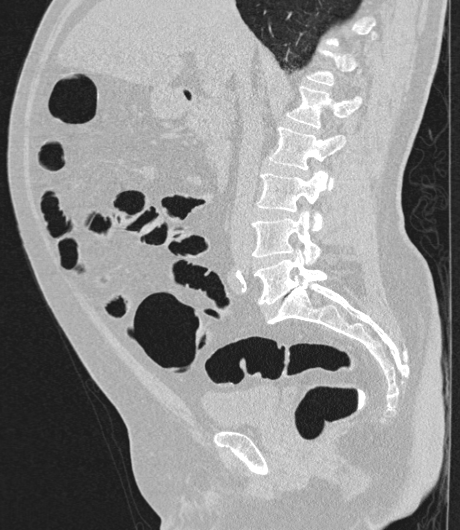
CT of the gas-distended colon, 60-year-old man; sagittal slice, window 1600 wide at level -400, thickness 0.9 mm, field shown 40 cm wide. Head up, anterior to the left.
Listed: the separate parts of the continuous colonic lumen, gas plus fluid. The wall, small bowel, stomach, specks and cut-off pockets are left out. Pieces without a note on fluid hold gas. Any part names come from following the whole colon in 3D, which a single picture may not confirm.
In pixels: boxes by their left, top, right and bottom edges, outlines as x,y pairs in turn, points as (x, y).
Position: supine (face up), as the fluid layers on the posterior side.
The plane lies 1 cm right of the midline. 6 separate pieces of colon lumen.
Transverse colon at (l=49, t=75, r=95, b=123): 3.7 cm wide. Cecum at (l=128, t=292, r=198, b=367): 5.0 cm wide. Sigmoid colon at outline (181,260,186,262,187,265,191,264,206,268,207,269,203,273,204,277,211,272,214,273,223,286,224,296,228,301,227,304,220,306,200,287,197,289,190,287,188,282,184,284,178,282,175,279,173,268,174,265): 1.7 cm wide. Sigmoid colon near the rectum at (l=205, t=337, r=284, b=383): 2.9 cm wide. Rectosigmoid region at (l=288, t=344, r=349, b=374): 2.1 cm wide. Rectum at outline (316,387,361,390,364,401,360,408,347,415,331,421,324,418,320,432,309,439,300,433,295,414,306,394): 2.8 cm wide, fluid fills about 5%, tagged bright, near 780 HU, up to 8 mm deep, fluid at (l=356, t=390, r=364, b=408).